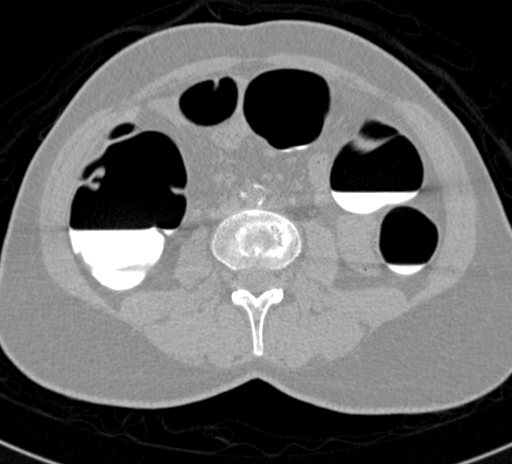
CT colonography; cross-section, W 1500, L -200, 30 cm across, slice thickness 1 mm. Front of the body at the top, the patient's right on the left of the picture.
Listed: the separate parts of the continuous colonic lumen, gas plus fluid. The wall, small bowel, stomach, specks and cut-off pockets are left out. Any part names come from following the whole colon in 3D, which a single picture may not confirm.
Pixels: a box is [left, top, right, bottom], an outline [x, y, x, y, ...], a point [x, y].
Position: supine, as the fluid layers on the posterior side.
The slice lies about 3 cm above the iliac crests. Colon lumen: 6 pieces.
Ascending colon running into the cecum, on the patient's right, at [70, 132, 185, 289]: 5.0 cm wide, fluid fills about 35%, tagged (840 HU), up to 38 mm deep, fluid at [71, 225, 158, 289]. Cecum, on the patient's right, at [111, 124, 132, 137]: 0.6 cm wide, no fluid. Transverse colon, near the midline, at [244, 69, 328, 151]: 4.4 cm wide, a little fluid, contrast-tagged, about 360 HU, fluid at [283, 143, 307, 151]. Transverse colon, on the patient's left, at [331, 135, 422, 213]: 3.5 cm wide, about 25% fluid, tagged bright, near 830 HU, up to 15 mm deep, fluid at [332, 189, 416, 213]. Transverse colon, on the patient's left, at [362, 123, 396, 137]: 0.9 cm wide, gas-filled, no fluid. Descending colon, on the patient's left, at [380, 207, 437, 274]: 3.2 cm wide, 10% of it is fluid, tagged bright, near 700 HU, up to 8 mm deep, fluid at [389, 262, 423, 274].